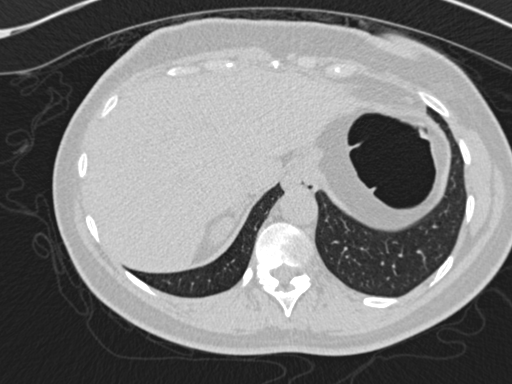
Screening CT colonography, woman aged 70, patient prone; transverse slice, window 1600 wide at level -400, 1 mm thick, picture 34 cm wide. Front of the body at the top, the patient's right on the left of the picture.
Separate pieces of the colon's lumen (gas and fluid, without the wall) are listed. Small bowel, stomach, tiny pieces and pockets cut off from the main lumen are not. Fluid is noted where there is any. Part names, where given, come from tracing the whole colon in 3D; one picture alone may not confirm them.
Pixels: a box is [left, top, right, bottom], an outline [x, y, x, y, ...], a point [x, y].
The slice lies about 19 cm above the iliac crests. Colon lumen: one piece.
1. Left colic (splenic) flexure, on the patient's left: [348, 114, 434, 207]; 4.4 cm wide.